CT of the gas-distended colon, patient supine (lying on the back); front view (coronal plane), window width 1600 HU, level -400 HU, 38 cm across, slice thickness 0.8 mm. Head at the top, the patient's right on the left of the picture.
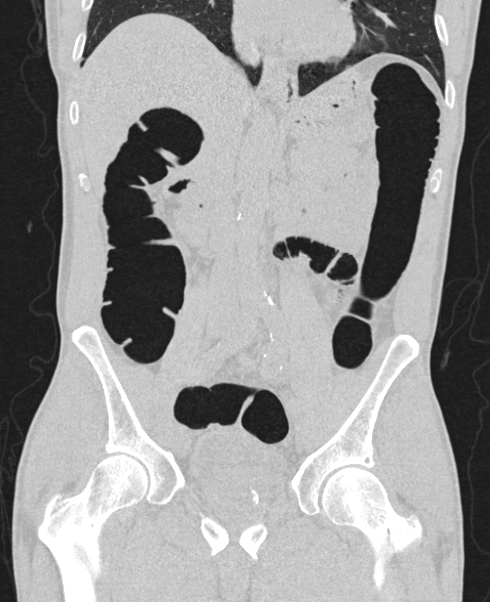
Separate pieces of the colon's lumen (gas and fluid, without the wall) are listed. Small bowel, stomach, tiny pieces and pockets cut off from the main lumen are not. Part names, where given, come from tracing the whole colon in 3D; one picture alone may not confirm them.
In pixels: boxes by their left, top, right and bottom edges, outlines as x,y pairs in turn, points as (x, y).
6 separate pieces of colon lumen.
1. Stretch from the right colic (hepatic) flexure to the cecum, on the patient's right: outline (160,109,190,118,202,138,197,153,183,164,168,149,155,148,170,164,164,166,166,174,151,183,139,174,143,184,128,185,145,192,152,212,145,216,161,221,169,233,143,243,176,247,185,273,180,308,161,307,173,320,172,335,158,358,144,362,125,351,131,337,118,343,103,323,102,308,112,303,103,296,114,268,107,265,108,253,116,248,109,242,103,205,108,167,130,128,136,124,145,132,149,128,141,117); 5.2 cm wide; gas only.
2. Sigmoid colon, on the patient's right: (l=175, t=384, r=255, b=428); 3.0 cm wide; gas-filled, no fluid.
3. Rectosigmoid region, near the midline: (l=242, t=390, r=287, b=442); 3.0 cm wide; filled with gas.
4. Sigmoid-descending junction, on the patient's left: (l=333, t=316, r=371, b=368); 3.0 cm wide; filled with gas.
5. Sigmoid-descending junction, on the patient's left: (l=351, t=299, r=370, b=317); 1.1 cm wide; no fluid.
6. Descending colon running into the splenic flexure, on the patient's left: outline (392,63,411,68,433,95,438,109,438,133,434,136,437,140,433,157,428,159,408,260,390,289,382,296,370,298,362,292,361,276,381,184,376,146,380,126,375,119,375,101,379,98,372,85,377,74); 4.7 cm wide; filled with gas.